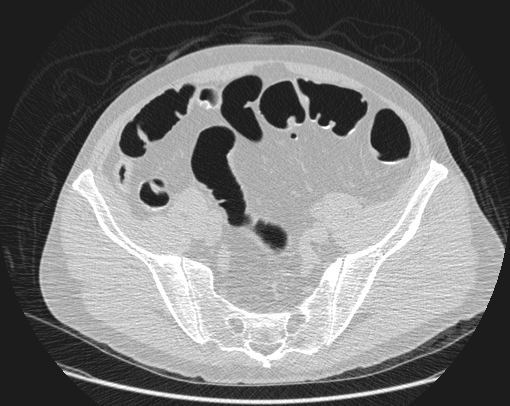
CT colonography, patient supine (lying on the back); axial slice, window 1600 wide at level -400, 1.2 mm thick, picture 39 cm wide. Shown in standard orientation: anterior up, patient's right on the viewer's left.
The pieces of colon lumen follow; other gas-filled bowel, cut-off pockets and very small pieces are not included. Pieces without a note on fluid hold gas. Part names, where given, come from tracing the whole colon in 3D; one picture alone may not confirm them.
In pixels: boxes by their left, top, right and bottom edges, outlines as x,y pairs in turn, points as (x, y).
The slice lies about 9 cm below the iliac crests. 5 separate pieces of colon lumen.
Sigmoid colon, on the patient's right, at outline (213,127,226,128,233,134,234,140,225,154,225,159,234,181,239,186,244,203,242,215,245,218,240,224,230,223,226,209,220,205,227,200,216,198,214,189,200,181,192,167,192,157,201,132): 2.7 cm wide. Rectosigmoid region, near the midline, at outline (259,224,262,224,264,226,267,225,269,227,274,226,272,227,278,228,285,238,283,241,283,245,276,246,272,244,270,241,267,242,268,241,263,237,264,235,261,234,263,233,259,232,260,231,258,230,259,227,257,225): 1.2 cm wide. Sigmoid colon, near the midline, at (l=260, t=81, r=304, b=127): 2.7 cm wide. Sigmoid colon, on the patient's left, at outline (299,79,317,85,333,85,359,93,361,95,359,100,366,103,364,114,345,134,336,133,333,130,336,125,334,120,330,119,326,125,320,124,318,122,321,117,320,112,311,118,310,98,300,88): 2.7 cm wide, gas, with bright residue at its wall. Sigmoid colon, on the patient's left, at (l=371, t=109, r=409, b=160): 2.8 cm wide, gas, with bright residue at its wall.